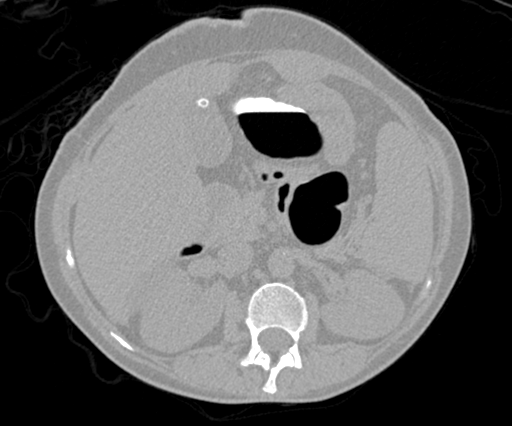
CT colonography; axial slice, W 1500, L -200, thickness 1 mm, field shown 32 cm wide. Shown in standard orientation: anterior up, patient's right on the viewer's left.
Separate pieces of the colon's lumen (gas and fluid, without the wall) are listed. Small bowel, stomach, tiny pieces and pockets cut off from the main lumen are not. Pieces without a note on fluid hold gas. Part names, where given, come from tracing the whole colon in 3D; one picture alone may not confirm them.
Positions are pixels; a box gives two corners and an outline is an SVG path.
Patient prone (lying on the front): fluid settles along the anterior wall.
Level: about 8 cm above the top of the iliac crests. Colon lumen: 2 pieces.
1. Colonic loop, near the midline: x1=236 y1=97 x2=321 y2=157; 3.4 cm wide; 20% of it is fluid, tagged bright, near 1080 HU, up to 12 mm deep, fluid at x1=236 y1=97 x2=305 y2=115.
2. Colonic loop, on the patient's left: x1=289 y1=172 x2=347 y2=244; 2.9 cm wide.